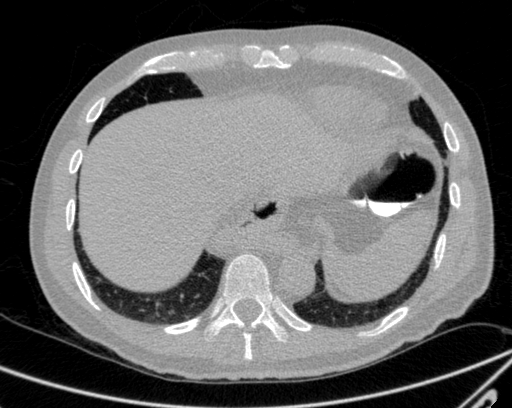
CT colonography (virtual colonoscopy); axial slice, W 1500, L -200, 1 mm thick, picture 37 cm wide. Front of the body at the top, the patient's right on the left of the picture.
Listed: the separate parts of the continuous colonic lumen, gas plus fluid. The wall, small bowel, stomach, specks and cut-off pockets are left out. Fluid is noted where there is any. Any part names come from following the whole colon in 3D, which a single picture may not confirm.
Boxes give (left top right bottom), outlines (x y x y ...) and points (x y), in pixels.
Position: supine (face up), as the fluid layers on the back side.
Level: about 21 cm above the top of the iliac crests. Colon lumen: one piece.
| Part | Side | Place | Width | Content |
| --- | --- | --- | --- | --- |
| colonic loop | on the patient's left | outline (411 155 416 159 423 159 432 167 434 178 427 191 415 192 410 204 387 216 375 213 367 205 360 206 353 202 361 197 367 198 368 193 375 191 375 188 396 169 399 159 405 160) | 2.5 cm | fluid fills about 25%, contrast-tagged, about 990 HU, fluid at (353 193 412 216) |